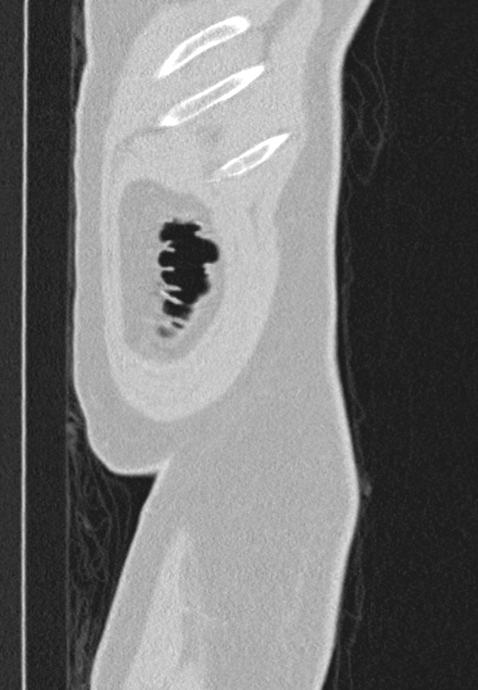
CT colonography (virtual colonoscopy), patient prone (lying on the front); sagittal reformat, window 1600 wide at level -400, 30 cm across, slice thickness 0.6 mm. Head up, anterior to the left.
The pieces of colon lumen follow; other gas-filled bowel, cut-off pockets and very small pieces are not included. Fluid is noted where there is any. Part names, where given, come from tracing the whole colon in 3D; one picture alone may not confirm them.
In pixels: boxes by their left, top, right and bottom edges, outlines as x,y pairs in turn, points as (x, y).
The plane lies 16 cm right of the midline. One piece of colon lumen.
1. Ascending colon: outline (174,222,178,225,198,226,193,234,213,244,217,254,216,259,211,262,207,260,201,265,206,289,186,305,189,309,183,313,184,316,174,316,165,309,166,300,177,305,184,302,169,293,180,292,182,288,167,283,162,276,163,271,173,271,174,266,159,262,163,251,173,253,176,250,170,245,173,243,171,239,161,237,166,224); 2.0 cm wide.